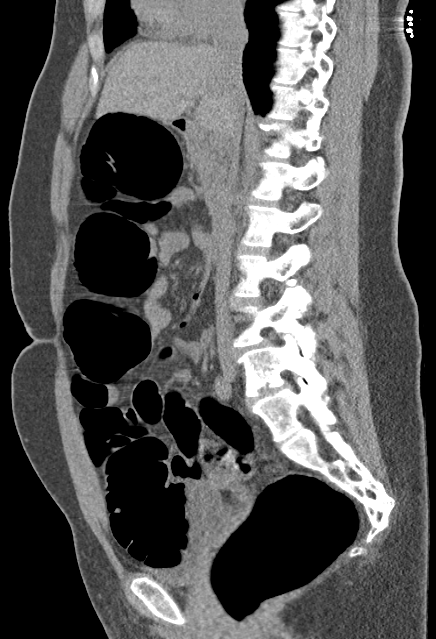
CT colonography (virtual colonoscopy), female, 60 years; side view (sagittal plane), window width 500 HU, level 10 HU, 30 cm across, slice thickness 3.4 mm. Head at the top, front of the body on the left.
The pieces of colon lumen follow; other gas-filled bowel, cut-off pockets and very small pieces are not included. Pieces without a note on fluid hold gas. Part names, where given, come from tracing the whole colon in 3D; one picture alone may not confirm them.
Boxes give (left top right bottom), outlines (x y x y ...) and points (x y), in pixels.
Position: supine (lying on the back), as the fluid layers on the back side.
The plane lies 2 cm right of the midline. The open lumen of the colon shows in 8 places.
1. Transverse colon: (64 301 149 381); 4.1 cm wide.
2. Transverse colon: (76 214 156 295); 4.4 cm wide; a little fluid, not tagged, about 40 HU, up to 9 mm deep, fluid at (144 239 156 261).
3. Hepatic flexure: (82 114 181 198); 4.3 cm wide.
4. Transverse colon: outline (85 180 91 183 97 183 103 186 110 187 113 191 110 196 101 199 90 196 84 186); 1.0 cm wide.
5. Cecum near the ascending colon: outline (147 438 159 441 166 449 165 458 171 464 177 485 185 477 203 478 216 484 230 502 226 517 171 567 148 564 148 553 142 559 136 557 129 551 135 540 131 537 124 546 112 529 111 514 120 514 122 507 115 505 109 509 109 461 121 450); 5.3 cm wide; 30% of it is fluid, untagged (20 HU), up to 36 mm deep, fluid at (162 459 176 489) and (178 477 230 559).
6. Ascending colon: (111 436 128 446); 0.6 cm wide.
7. Sigmoid colon: outline (209 402 238 414 251 435 251 446 249 448 241 448 232 444 207 423 202 410 206 403); 1.8 cm wide.
8. Rectum: outline (296 476 312 478 347 498 355 512 356 530 350 543 310 579 262 598 253 609 235 617 215 586 219 555 253 515 265 491); 6.4 cm wide.